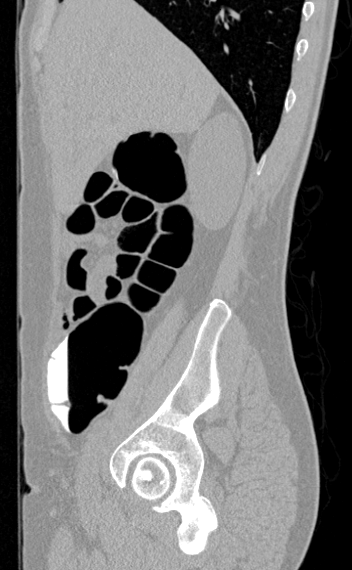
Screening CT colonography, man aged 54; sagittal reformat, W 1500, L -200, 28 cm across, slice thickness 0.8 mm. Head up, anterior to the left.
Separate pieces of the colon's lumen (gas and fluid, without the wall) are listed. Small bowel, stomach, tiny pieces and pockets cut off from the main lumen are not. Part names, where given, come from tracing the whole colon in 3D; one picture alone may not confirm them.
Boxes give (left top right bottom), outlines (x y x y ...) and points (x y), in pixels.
Position: prone (lying on the front), as the fluid layers on the anterior side.
The plane lies 7 cm right of the midline. 5 separate pieces of colon lumen.
1. Colonic loop: outline (114 303 122 303 139 315 142 330 138 351 129 364 117 366 126 371 117 394 110 398 98 393 96 402 105 407 79 432 67 431 51 407 48 362 79 324); 5.0 cm wide; about 20% fluid, contrast-tagged, about 770 HU, up to 20 mm deep, fluid at (47 338 71 431).
2. Colonic loop: (113 132 185 202); 4.4 cm wide; gas only.
3. Colonic loop: outline (134 283 158 295 158 300 149 309 144 311 140 310 132 303 129 295 129 289); 1.6 cm wide; no fluid.
4. Colonic loop: (138 261 175 292); 1.9 cm wide; filled with gas.
5. Colonic loop: outline (178 205 184 207 191 218 192 239 186 259 180 266 175 267 148 256 161 235 173 232 162 229 162 217 166 209); 2.5 cm wide; gas-filled, no fluid.